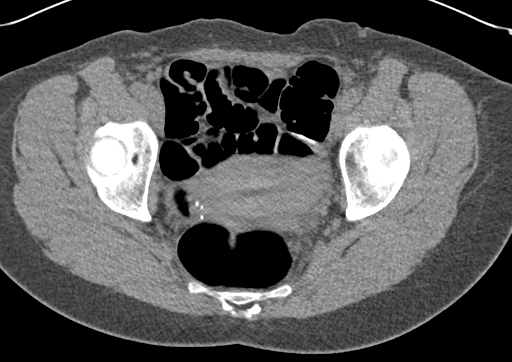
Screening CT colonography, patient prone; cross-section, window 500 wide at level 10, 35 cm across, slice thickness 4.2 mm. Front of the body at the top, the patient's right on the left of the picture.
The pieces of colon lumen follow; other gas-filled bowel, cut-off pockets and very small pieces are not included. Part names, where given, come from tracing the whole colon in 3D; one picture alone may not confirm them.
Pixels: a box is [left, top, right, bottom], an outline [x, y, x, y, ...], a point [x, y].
Height: about 13 cm below the iliac crests. 3 separate pieces of colon lumen.
1. Upper rectum or lowest sigmoid colon: [179, 226, 228, 284]; 3.2 cm wide; no fluid.
2. Rectum near the sigmoid colon, near the midline: [230, 233, 287, 285]; 3.0 cm wide; filled with gas.
3. Sigmoid colon, on the patient's left: outline [309, 63, 329, 68, 337, 83, 332, 95, 323, 91, 317, 97, 320, 101, 331, 103, 329, 110, 319, 111, 323, 116, 329, 117, 326, 132, 320, 140, 290, 129, 289, 125, 296, 125, 298, 122, 295, 117, 288, 120, 282, 118, 283, 93, 288, 88, 295, 87, 290, 80, 294, 77, 300, 80, 302, 76, 298, 74, 299, 69]; 2.2 cm wide; gas-filled; some tagged residue lies along the wall.